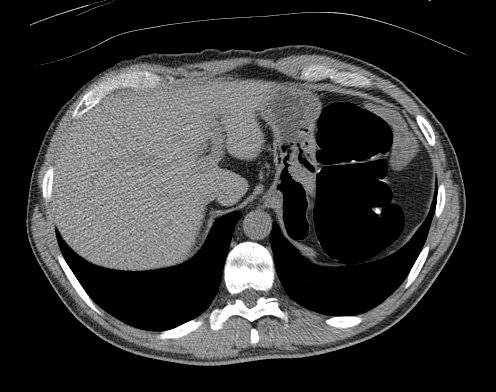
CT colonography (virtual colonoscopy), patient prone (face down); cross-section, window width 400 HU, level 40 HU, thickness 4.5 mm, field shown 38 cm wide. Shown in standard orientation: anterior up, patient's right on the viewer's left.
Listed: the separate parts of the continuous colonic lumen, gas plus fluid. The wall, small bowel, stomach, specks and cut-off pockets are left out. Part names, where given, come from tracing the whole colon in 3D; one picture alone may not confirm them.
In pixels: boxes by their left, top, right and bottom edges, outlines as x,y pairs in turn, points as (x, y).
Level: about 19 cm above the iliac crests. 2 separate pieces of colon lumen.
Descending colon running into the left colic (splenic) flexure, on the patient's left, at (l=314, t=162, r=402, b=262): 4.5 cm wide, no fluid. Left colic (splenic) flexure, on the patient's left, at (l=317, t=104, r=391, b=163): 3.9 cm wide, filled with gas.